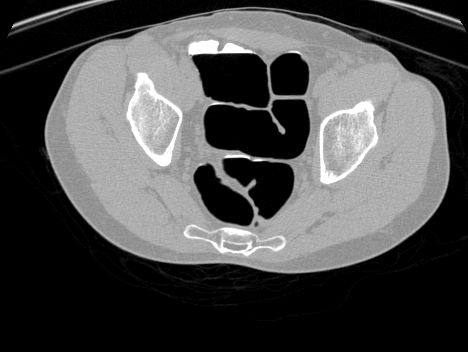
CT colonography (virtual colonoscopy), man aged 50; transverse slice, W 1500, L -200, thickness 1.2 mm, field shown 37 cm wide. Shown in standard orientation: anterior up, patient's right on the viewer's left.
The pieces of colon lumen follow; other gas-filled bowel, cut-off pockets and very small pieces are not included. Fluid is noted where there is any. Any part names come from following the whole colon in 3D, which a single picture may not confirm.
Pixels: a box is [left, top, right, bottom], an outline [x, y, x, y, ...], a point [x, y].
Patient prone (face down): fluid settles along the anterior wall.
Height: about 11 cm below the top of the iliac crests. 5 separate pieces of colon lumen.
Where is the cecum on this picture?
Near the midline, [191, 40, 268, 106], 4.3 cm wide, 15% of it is fluid, contrast-tagged, about 1280 HU, up to 13 mm deep, fluid at [191, 40, 253, 56].
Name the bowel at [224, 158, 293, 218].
Sigmoid colon, 2.8 cm wide, gas, with bright residue at its wall.
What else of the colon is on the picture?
Rectum near the sigmoid colon, near the midline, outline [207, 165, 212, 167, 214, 176, 219, 179, 220, 184, 240, 195, 250, 205, 252, 217, 248, 224, 222, 220, 208, 209, 194, 179, 198, 168], 2.4 cm wide.
Sigmoid colon, near the midline, [204, 100, 308, 158], 3.4 cm wide.
Sigmoid colon, on the patient's left, [271, 54, 308, 94], 2.9 cm wide.